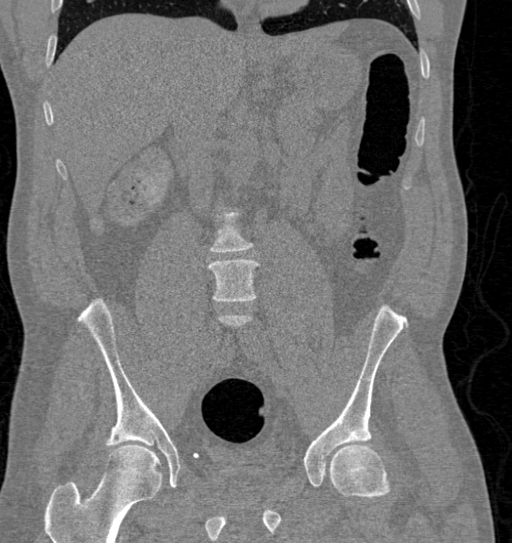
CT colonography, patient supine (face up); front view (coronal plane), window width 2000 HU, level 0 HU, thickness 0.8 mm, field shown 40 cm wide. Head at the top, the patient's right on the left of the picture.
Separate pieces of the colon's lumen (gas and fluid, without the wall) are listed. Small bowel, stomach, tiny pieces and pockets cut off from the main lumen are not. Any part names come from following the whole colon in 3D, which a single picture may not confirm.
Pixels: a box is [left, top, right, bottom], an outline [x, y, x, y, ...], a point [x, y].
5 separate pieces of colon lumen.
Hepatic flexure running into the ascending colon, on the patient's right, at outline [149, 149, 162, 151, 177, 168, 164, 196, 139, 220, 123, 223, 110, 218, 105, 210, 106, 184, 119, 177, 125, 163, 136, 161, 142, 152]: 3.8 cm wide, filled with fluid, near 110 HU. Upper rectum or lowest sigmoid colon, near the midline, at [202, 379, 263, 442]: 4.3 cm wide, gas-filled, no fluid. Descending colon, on the patient's left, at [354, 238, 378, 258]: 1.2 cm wide, gas only. Descending colon, on the patient's left, at [357, 259, 370, 270]: 0.7 cm wide, fluid-filled, almost no gas, untagged (20 HU). Descending colon running into the left colic (splenic) flexure, on the patient's left, at [358, 54, 408, 184]: 3.3 cm wide, gas only.